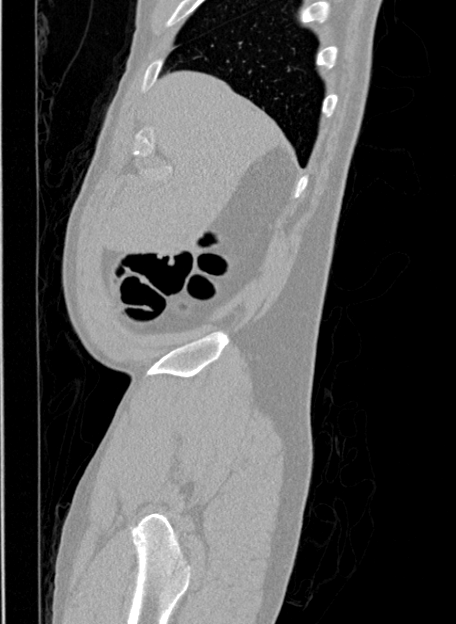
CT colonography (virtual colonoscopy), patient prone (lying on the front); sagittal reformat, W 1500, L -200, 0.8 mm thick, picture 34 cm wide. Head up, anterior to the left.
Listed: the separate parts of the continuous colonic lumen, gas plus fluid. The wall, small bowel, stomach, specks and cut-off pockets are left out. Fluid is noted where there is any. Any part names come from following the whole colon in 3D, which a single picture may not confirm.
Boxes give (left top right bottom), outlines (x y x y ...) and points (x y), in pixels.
The plane lies 12 cm right of the midline. 3 separate pieces of colon lumen.
Ascending colon at (188 275 214 299): 1.6 cm wide. Ascending colon near the right colic (hepatic) flexure at (198 254 226 274): 1.4 cm wide. Ascending colon near the right colic (hepatic) flexure at (199 234 215 245): 0.7 cm wide.